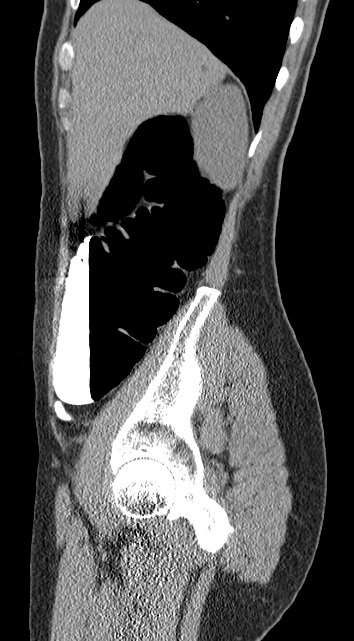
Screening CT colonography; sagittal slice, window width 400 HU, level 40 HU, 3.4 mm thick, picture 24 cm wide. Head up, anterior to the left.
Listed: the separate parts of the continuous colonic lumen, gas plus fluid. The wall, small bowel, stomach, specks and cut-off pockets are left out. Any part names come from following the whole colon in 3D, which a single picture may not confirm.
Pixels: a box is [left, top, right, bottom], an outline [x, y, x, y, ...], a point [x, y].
Position: prone (lying on the front), as the fluid layers on the anterior side.
The plane lies 7 cm right of the midline. Colon lumen: one piece.
Stretch from the hepatic flexure to the cecum at outline [160, 117, 184, 120, 188, 161, 219, 194, 223, 213, 214, 245, 199, 266, 172, 260, 168, 266, 184, 277, 176, 291, 151, 287, 177, 304, 149, 340, 115, 327, 143, 347, 124, 376, 96, 398, 61, 399, 54, 359, 71, 260, 86, 237, 96, 237, 111, 256, 107, 230, 131, 242, 123, 222, 136, 221, 142, 209, 153, 217, 153, 208, 168, 203, 148, 199, 148, 182, 161, 174, 142, 167, 130, 209, 107, 219, 99, 211, 135, 133]: 4.9 cm wide, about 20% fluid, tagged (960 HU), up to 26 mm deep, fluid at [54, 237, 92, 399].